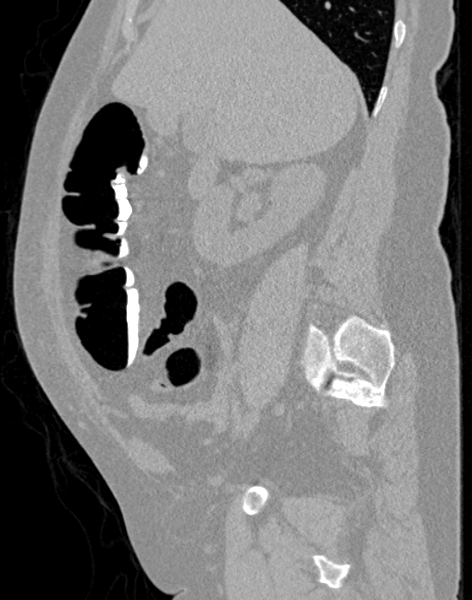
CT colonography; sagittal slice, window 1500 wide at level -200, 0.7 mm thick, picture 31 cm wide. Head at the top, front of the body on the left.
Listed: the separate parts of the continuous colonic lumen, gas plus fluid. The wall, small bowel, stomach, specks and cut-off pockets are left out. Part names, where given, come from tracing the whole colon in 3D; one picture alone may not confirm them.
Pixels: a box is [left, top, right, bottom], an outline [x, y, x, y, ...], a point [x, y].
Position: supine (lying on the back), as the fluid layers on the posterior side.
The plane lies 6 cm right of the midline. Colon lumen: 3 pieces.
| Part | Place | Width | Content |
| --- | --- | --- | --- |
| transverse colon running into the hepatic flexure | outline [110, 103, 120, 103, 131, 110, 146, 156, 146, 166, 140, 172, 131, 173, 126, 165, 114, 169, 124, 179, 125, 198, 131, 210, 122, 233, 103, 232, 101, 236, 123, 240, 127, 249, 123, 255, 79, 246, 76, 233, 95, 229, 96, 225, 75, 224, 65, 214, 62, 203, 65, 196, 81, 194, 69, 192, 64, 186, 72, 171, 70, 164, 90, 121] | 3.7 cm | 10% of it is fluid, contrast-tagged, about 1320 HU, up to 14 mm deep, fluid at [136, 148, 146, 172], [110, 173, 131, 233] and [118, 240, 127, 255] |
| transverse colon | [76, 267, 138, 370] | 3.6 cm | about 20% fluid, tagged bright, near 1590 HU, up to 11 mm deep, fluid at [122, 267, 138, 365] |
| cecum | [166, 348, 199, 386] | 1.9 cm | filled with gas |